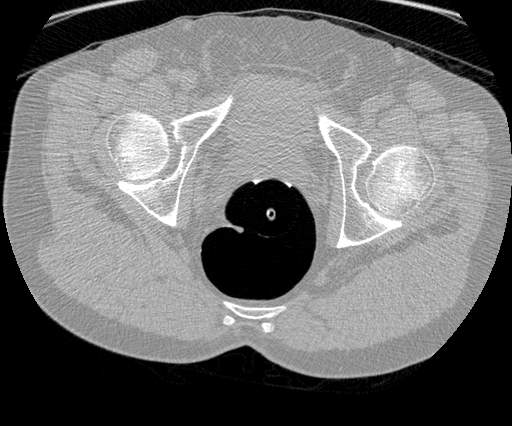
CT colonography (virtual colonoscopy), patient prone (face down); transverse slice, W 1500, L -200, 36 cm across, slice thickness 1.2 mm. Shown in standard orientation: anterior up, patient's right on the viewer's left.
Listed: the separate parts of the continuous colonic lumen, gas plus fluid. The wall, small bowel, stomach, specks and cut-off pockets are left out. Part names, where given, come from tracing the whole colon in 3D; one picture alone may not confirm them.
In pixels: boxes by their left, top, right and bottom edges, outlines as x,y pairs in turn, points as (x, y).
The slice lies about 13 cm below the iliac crests. One piece of colon lumen.
| Part | Side | Place | Width | Content |
| --- | --- | --- | --- | --- |
| rectum | across the midline | (l=201, t=180, r=315, b=299) | 5.1 cm | gas, with bright residue at its wall |